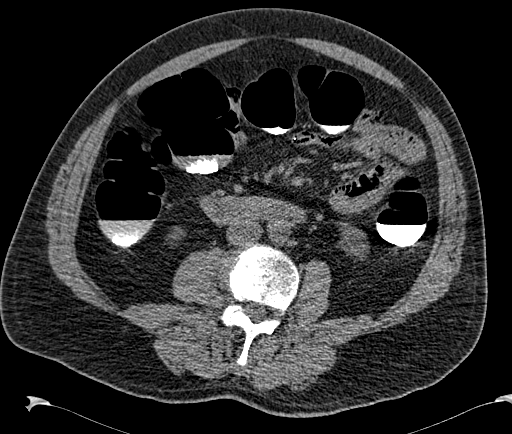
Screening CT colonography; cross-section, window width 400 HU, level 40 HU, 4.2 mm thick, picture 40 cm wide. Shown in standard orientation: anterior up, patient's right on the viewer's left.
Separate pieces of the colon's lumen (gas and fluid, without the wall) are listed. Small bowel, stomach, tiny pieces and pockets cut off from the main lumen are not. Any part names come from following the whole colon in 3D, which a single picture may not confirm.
In pixels: boxes by their left, top, right and bottom edges, outlines as x,y pairs in turn, points as (x, y).
The fluid lies against the back wall of the bowel, so the patient is supine.
Height: about 3 cm above the top of the iliac crests. The open lumen of the colon shows in 7 places.
Right colic (hepatic) flexure, on the patient's right, at (l=97, t=134, r=162, b=246): 4.2 cm wide, about 25% fluid, near 160 HU, up to 23 mm deep, fluid at (l=100, t=217, r=155, b=246). Cecum, on the patient's right, at outline (191,70,209,74,219,83,227,101,227,109,210,123,230,139,231,156,206,173,185,169,165,137,166,128,140,104,145,92,156,84,176,76,181,81,182,74): 4.4 cm wide, fluid fills about 15%, tagged bright, near 380 HU, up to 18 mm deep, fluid at (l=175, t=151, r=231, b=173). Cecum near the ascending colon, on the patient's right, at (l=153, t=138, r=169, b=161): 1.0 cm wide, filled with gas. Transverse colon, near the midline, at (l=242, t=70, r=294, b=133): 3.4 cm wide, about 5% fluid, tagged (920 HU), up to 7 mm deep, fluid at (l=261, t=125, r=288, b=133). Transverse colon, on the patient's left, at (l=299, t=67, r=323, b=95): 1.6 cm wide, gas-filled, no fluid. Transverse colon, on the patient's left, at (l=311, t=73, r=360, b=132): 3.3 cm wide, fluid fills about 10%, tagged bright, near 290 HU, up to 9 mm deep, fluid at (l=319, t=122, r=349, b=132). Descending colon, on the patient's left, at (l=378, t=194, r=425, b=245): 2.5 cm wide, about 45% fluid, tagged bright, near 1740 HU, up to 20 mm deep, fluid at (l=378, t=220, r=424, b=245).
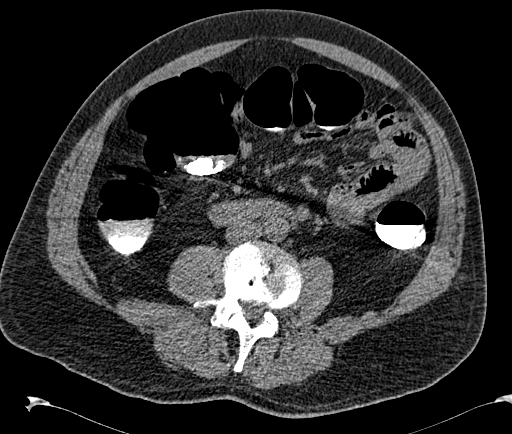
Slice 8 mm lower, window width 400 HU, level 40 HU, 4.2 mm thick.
6 separate pieces of colon lumen.
Right colic (hepatic) flexure running into the ascending colon, on the patient's right, at (l=99, t=182, r=157, b=256): 4.0 cm wide, fluid fills about 45%, tagged bright, near 250 HU, up to 34 mm deep, fluid at (l=99, t=214, r=154, b=256). Cecum near the ascending colon, on the patient's right, at (l=129, t=69, r=237, b=179): 5.7 cm wide, about 10% fluid, contrast-tagged, about 1150 HU, up to 23 mm deep, fluid at (l=178, t=151, r=234, b=179). Transverse colon, near the midline, at (l=244, t=68, r=290, b=131): 3.3 cm wide, fluid fills about 5%, tagged bright, near 260 HU, up to 6 mm deep, fluid at (l=266, t=124, r=283, b=131). Transverse colon, on the patient's left, at (l=294, t=84, r=310, b=122): 1.2 cm wide, gas only. Transverse colon, on the patient's left, at outline (306,65,342,73,361,89,362,99,358,109,335,128,325,129,317,122,317,104,299,77,299,70): 3.5 cm wide, under 5% fluid, tagged bright, near 220 HU, up to 4 mm deep, fluid at (l=320, t=125, r=337, b=129). Descending colon, on the patient's left, at (l=377, t=202, r=423, b=248): 3.4 cm wide, about 55% fluid, contrast-tagged, about 1780 HU, up to 22 mm deep, fluid at (l=377, t=221, r=423, b=248).
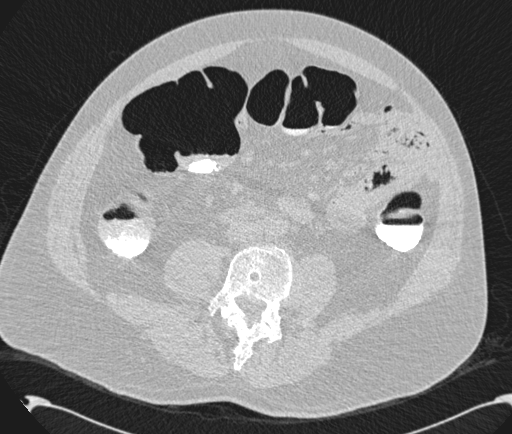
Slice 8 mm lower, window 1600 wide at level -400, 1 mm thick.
6 separate pieces of colon lumen.
Ascending colon near the right colic (hepatic) flexure, on the patient's right, at (l=101, t=207, r=149, b=256): 3.1 cm wide, 90% of it is fluid, contrast-tagged, about 740 HU, up to 31 mm deep, fluid at (l=101, t=217, r=149, b=256). Cecum near the ascending colon, on the patient's right, at (l=122, t=67, r=247, b=172): 5.4 cm wide, 10% of it is fluid, contrast-tagged, about 860 HU, up to 16 mm deep, fluid at (l=185, t=152, r=236, b=172). Transverse colon, near the midline, at (l=247, t=70, r=288, b=124): 2.7 cm wide, gas only. Transverse colon, on the patient's left, at (l=283, t=66, r=355, b=134): 2.7 cm wide, 5% of it is fluid, contrast-tagged, about 310 HU, up to 7 mm deep, fluid at (l=283, t=126, r=309, b=134). Descending colon, on the patient's left, at (l=378, t=216, r=421, b=251): 2.4 cm wide, 85% of it is fluid, tagged (1770 HU), up to 23 mm deep, fluid at (l=378, t=222, r=421, b=251). Sigmoid-descending junction, on the patient's left, at outline (404,193,415,193,418,195,420,199,419,206,399,206,394,209,392,207,388,211,387,209,385,212,383,212,386,210,389,203,393,199): 1.1 cm wide, gas only.